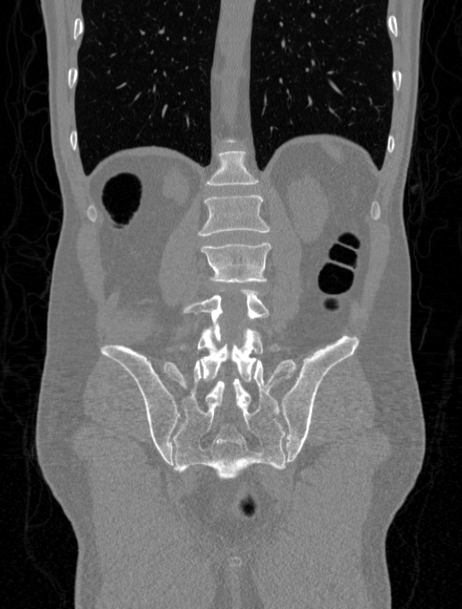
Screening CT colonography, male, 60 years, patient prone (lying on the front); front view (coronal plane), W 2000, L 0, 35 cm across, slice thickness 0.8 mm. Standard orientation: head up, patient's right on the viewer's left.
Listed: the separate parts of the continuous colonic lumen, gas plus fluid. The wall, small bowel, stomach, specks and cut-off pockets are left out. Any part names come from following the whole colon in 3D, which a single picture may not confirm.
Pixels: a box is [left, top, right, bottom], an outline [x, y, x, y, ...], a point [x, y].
The open lumen of the colon shows in 4 places.
1. Colon, on the patient's right: [103, 173, 140, 223]; 2.7 cm wide; gas-filled, no fluid.
2. Colon, on the patient's left: [319, 264, 352, 293]; 2.1 cm wide; filled with gas.
3. Colon, on the patient's left: [330, 245, 356, 265]; 1.1 cm wide; gas-filled, no fluid.
4. Colon, on the patient's left: [339, 234, 358, 247]; 0.8 cm wide; gas-filled, no fluid.